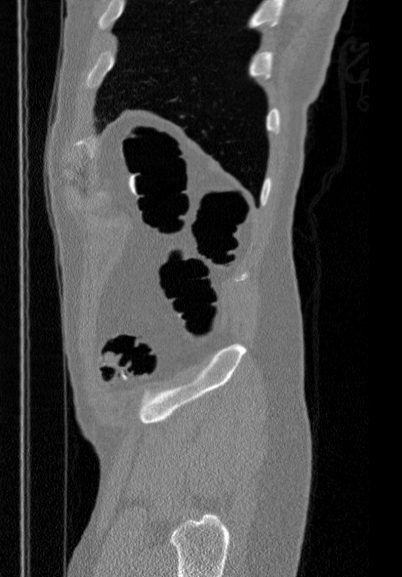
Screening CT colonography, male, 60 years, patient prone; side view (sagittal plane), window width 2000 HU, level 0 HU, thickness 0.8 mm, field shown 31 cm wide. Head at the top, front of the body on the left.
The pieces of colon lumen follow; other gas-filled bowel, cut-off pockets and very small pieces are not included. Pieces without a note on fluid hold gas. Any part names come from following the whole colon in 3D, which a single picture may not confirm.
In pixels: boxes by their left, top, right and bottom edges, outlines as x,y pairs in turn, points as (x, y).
The plane lies 14 cm left of the midline. Colon lumen: 5 pieces.
1. Sigmoid colon: (l=101, t=367, r=113, b=379); 0.6 cm wide.
2. Sigmoid colon: outline (122,335,135,337,133,339,134,347,145,344,150,349,147,354,155,357,154,366,150,372,134,373,135,371,133,369,129,371,128,369,132,366,132,361,130,359,123,365,120,365,123,356,121,352,115,353,111,350,102,352,109,341,112,342,113,339); 1.5 cm wide.
3. Splenic flexure running into the transverse colon: (l=123, t=127, r=187, b=232); 3.6 cm wide; a little fluid, contrast-tagged, about 780 HU, up to 8 mm deep, fluid at (l=129, t=175, r=138, b=194).
4. Transverse colon: outline (175,251,181,260,200,260,207,269,207,274,200,279,207,279,215,295,215,300,209,303,215,310,208,330,203,333,194,333,187,328,187,321,182,317,184,313,174,307,173,302,177,298,168,297,161,285,162,265); 2.9 cm wide.
5. Descending colon: (l=192, t=192, r=247, b=263); 3.1 cm wide.